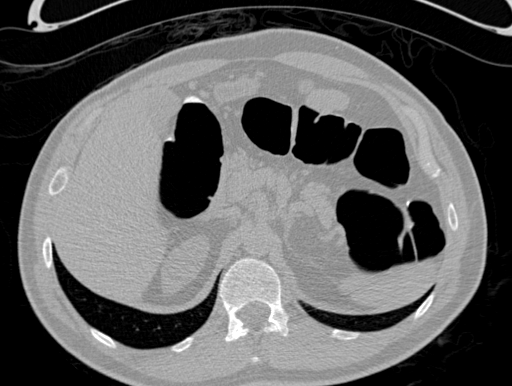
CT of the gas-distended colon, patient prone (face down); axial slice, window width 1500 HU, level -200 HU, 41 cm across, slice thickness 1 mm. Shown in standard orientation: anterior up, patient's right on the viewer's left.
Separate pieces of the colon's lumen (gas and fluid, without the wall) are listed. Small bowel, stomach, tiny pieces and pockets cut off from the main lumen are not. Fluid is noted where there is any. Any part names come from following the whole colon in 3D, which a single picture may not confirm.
In pixels: boxes by their left, top, right and bottom edges, outlines as x,y pairs in turn, points as (x, y).
Height: about 12 cm above the iliac crests. The open lumen of the colon shows in 6 places.
1. Transverse colon near the right colic (hepatic) flexure, on the patient's right: (l=160, t=97, r=222, b=217); 4.6 cm wide; a little fluid, contrast-tagged, about 480 HU, up to 6 mm deep, fluid at (l=183, t=97, r=202, b=104).
2. Transverse colon, near the midline: (l=242, t=98, r=290, b=154); 3.7 cm wide.
3. Transverse colon, on the patient's left: (l=292, t=106, r=360, b=163); 3.2 cm wide.
4. Descending colon near the splenic flexure, on the patient's left: (l=337, t=190, r=414, b=270); 4.5 cm wide.
5. Transverse colon near the splenic flexure, on the patient's left: (l=354, t=128, r=408, b=186); 3.8 cm wide.
6. Descending colon, on the patient's left: outline (416,201,424,202,430,206,444,238,444,244,436,254,420,259,418,258,412,230,415,222,408,209,410,204); 2.3 cm wide.